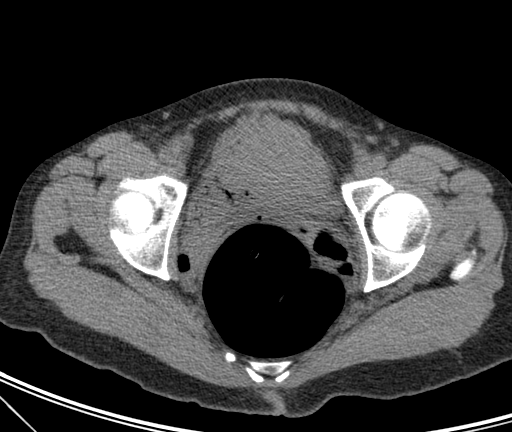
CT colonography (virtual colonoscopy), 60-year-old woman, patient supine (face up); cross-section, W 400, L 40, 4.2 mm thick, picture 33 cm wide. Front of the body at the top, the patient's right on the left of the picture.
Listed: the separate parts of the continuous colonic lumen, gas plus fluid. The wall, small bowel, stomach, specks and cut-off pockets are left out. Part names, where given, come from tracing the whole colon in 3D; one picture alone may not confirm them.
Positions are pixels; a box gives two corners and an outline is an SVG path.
Level: about 11 cm below the top of the iliac crests. Colon lumen: one piece.
1. Rectum near the sigmoid colon, across the midline: x1=204 y1=226 x2=341 y2=355; 4.7 cm wide; no fluid.
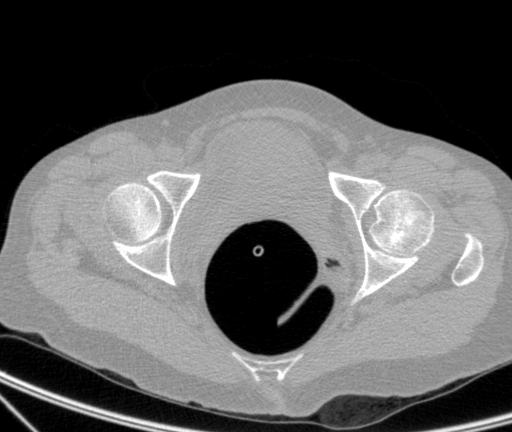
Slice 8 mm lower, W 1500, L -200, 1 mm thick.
The open lumen of the colon shows in one place.
1. Rectum near the sigmoid colon, across the midline: x1=206 y1=221 x2=332 y2=354; 5.8 cm wide; no fluid.
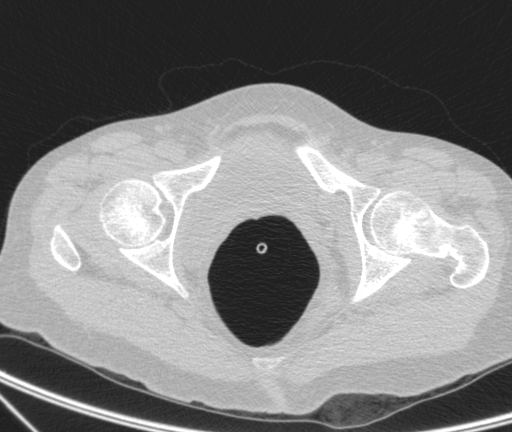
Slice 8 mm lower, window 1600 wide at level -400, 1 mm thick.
One piece of colon lumen.
1. Rectum, near the midline: x1=209 y1=216 x2=318 y2=345; 6.6 cm wide; gas only.